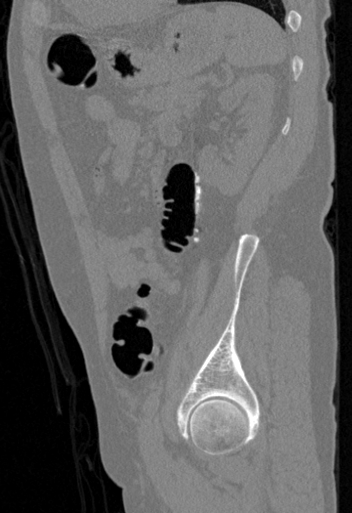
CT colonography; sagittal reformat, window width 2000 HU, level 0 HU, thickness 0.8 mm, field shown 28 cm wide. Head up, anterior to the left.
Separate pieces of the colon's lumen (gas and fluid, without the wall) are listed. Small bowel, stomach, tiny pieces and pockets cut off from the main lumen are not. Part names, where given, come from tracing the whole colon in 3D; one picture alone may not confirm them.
Boxes give (left top right bottom), outlines (x y x y ...) and points (x y), in pixels.
Position: supine (lying on the back), as the fluid layers on the back side.
The plane lies 7 cm left of the midline. 5 separate pieces of colon lumen.
Transverse colon at (48 35 94 84): 2.6 cm wide, gas-filled, no fluid. Transverse colon at (85 73 95 86): 0.6 cm wide, filled with gas. Sigmoid colon at outline (132 309 139 309 143 312 143 317 138 317 135 325 139 328 145 328 151 338 150 351 137 354 137 357 142 360 137 372 133 375 123 372 116 365 112 354 114 344 119 346 125 344 123 338 115 339 113 336 114 325 119 321 121 315 131 317 133 315 129 310): 2.0 cm wide, gas-filled, no fluid. Junction of the sigmoid and descending colon at (138 285 149 296): 0.7 cm wide, filled with gas. Descending colon near the sigmoid colon at (162 164 200 251): 2.5 cm wide, 10% of it is fluid, contrast-tagged, about 460 HU, up to 6 mm deep, fluid at (193 172 200 212).